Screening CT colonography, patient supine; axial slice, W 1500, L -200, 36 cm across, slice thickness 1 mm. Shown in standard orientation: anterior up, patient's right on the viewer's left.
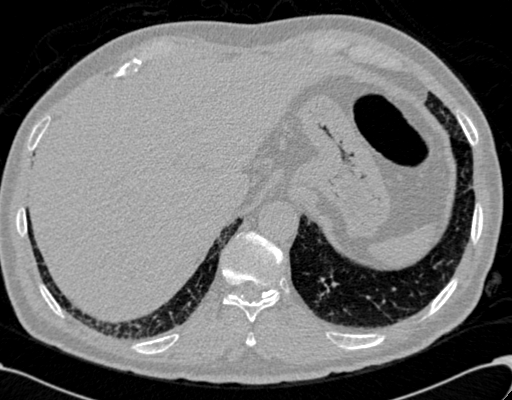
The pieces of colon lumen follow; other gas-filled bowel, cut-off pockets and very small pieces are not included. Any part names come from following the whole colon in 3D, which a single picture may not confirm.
In pixels: boxes by their left, top, right and bottom edges, outlines as x,y pairs in turn, points as (x, y).
Level: about 16 cm above the iliac crests. One piece of colon lumen.
1. Splenic flexure running into the transverse colon, on the patient's left: outline (368,95,384,98,417,133,427,151,420,162,414,165,397,163,378,151,361,133,355,120,354,105,357,100); 3.0 cm wide; gas only.